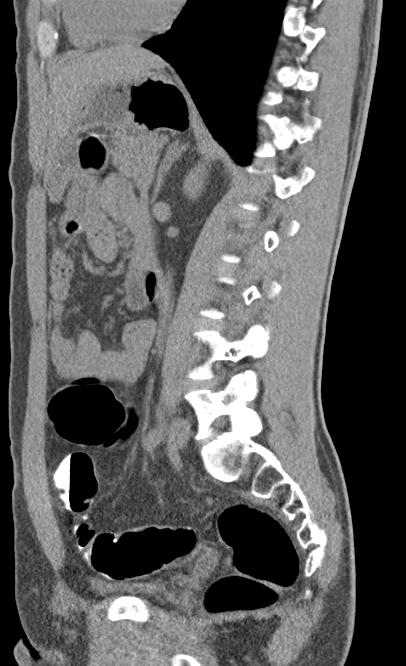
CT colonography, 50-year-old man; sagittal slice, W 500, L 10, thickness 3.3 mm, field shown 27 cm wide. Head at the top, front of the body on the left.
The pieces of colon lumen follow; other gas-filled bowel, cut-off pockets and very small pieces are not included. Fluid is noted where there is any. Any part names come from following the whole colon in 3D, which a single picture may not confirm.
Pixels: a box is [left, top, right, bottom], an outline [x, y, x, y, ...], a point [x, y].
The fluid lies against the front wall of the bowel, so the patient is prone.
The plane lies 3 cm left of the midline. Colon lumen: 5 pieces.
1. Transverse colon: [49, 388, 123, 443]; 3.5 cm wide.
2. Sigmoid colon: [55, 453, 95, 511]; 2.3 cm wide; 35% of it is fluid, tagged bright, near 760 HU, up to 11 mm deep, fluid at [55, 457, 71, 506].
3. Sigmoid colon: [92, 529, 193, 577]; 2.6 cm wide.
4. Rectum: [207, 578, 273, 609]; 2.0 cm wide.
5. Rectum near the sigmoid colon: [220, 507, 296, 584]; 3.5 cm wide.